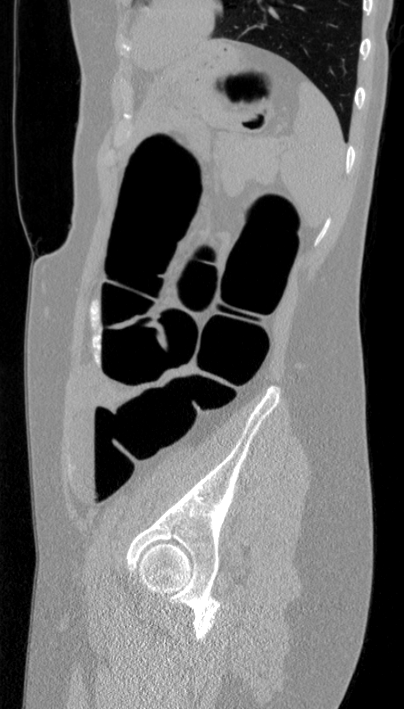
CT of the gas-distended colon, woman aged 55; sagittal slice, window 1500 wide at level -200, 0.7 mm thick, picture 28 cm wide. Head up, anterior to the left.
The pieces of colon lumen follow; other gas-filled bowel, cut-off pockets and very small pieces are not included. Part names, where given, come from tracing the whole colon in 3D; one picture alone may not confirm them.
Boxes give (left top right bottom), outlines (x y x y ...) and points (x y), in pixels.
The fluid lies against the front wall of the bowel, so the patient is prone.
The plane lies 8 cm left of the midline. The open lumen of the colon shows in 9 places.
1. Loop of colon: outline (193 376 213 380 232 389 235 395 215 408 203 409 191 400 195 416 190 427 145 458 137 458 112 437 112 445 132 464 129 477 100 500 97 492 95 496 84 497 74 491 78 440 89 410 95 412 102 407 114 415 146 390); 4.0 cm wide; about 15% fluid, not tagged, about 0 HU, up to 18 mm deep, fluid at (72 410 96 497).
2. Loop of colon: outline (104 283 132 291 152 303 145 312 104 326 103 323 103 331 121 330 147 318 141 326 155 329 157 343 167 352 166 332 158 320 168 310 184 312 197 330 194 350 187 362 165 369 156 379 137 384 126 384 107 375 102 363 94 361 94 329 88 312 98 286); 3.9 cm wide; 10% of it is fluid, tagged bright, near 280 HU, up to 11 mm deep, fluid at (88 285 102 363).
3. Loop of colon: outline (160 134 194 158 201 190 184 235 176 241 165 270 156 274 162 282 157 295 152 296 108 278 105 263 130 158 143 141); 5.5 cm wide; filled with gas.
4. Loop of colon: (178 261 216 310); 2.5 cm wide; gas only.
5. Loop of colon: (196 248 213 261); 0.8 cm wide; gas-filled, no fluid.
6. Loop of colon: (198 315 268 385); 4.1 cm wide; gas-filled, no fluid.
7. Loop of colon: (219 306 256 319); 0.4 cm wide; filled with gas.
8. Loop of colon: (221 196 298 313); 4.4 cm wide; gas only.
9. Loop of colon: (226 76 265 100); 1.5 cm wide; no fluid.